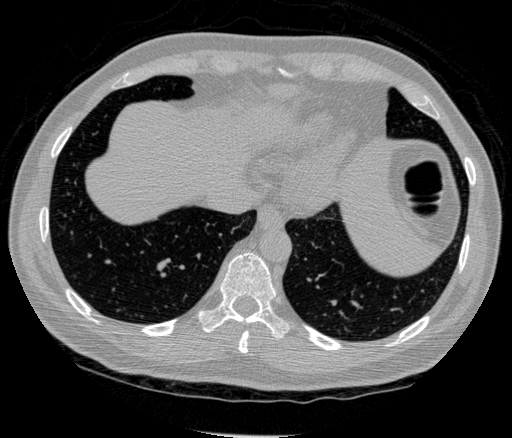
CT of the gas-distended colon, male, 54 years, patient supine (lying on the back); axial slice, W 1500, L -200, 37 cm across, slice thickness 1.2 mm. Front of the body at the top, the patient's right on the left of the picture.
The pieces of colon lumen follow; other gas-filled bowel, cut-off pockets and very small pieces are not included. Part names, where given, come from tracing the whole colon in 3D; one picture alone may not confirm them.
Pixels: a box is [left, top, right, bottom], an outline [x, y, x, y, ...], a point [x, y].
Height: about 20 cm above the iliac crests. The open lumen of the colon shows in 2 places.
1. Left colic (splenic) flexure, on the patient's left: [405, 162, 441, 201]; 2.3 cm wide; no fluid.
2. Left colic (splenic) flexure, on the patient's left: [416, 205, 436, 213]; 0.7 cm wide; gas only.